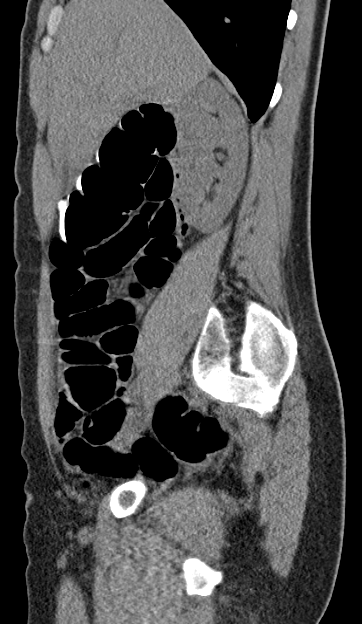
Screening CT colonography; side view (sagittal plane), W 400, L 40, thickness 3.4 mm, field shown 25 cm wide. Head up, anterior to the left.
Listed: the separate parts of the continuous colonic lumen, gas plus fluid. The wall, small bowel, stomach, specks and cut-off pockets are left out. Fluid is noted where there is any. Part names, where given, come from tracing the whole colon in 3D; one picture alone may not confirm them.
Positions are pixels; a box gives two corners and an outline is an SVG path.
Patient prone (lying on the front): fluid settles along the anterior wall.
The plane lies 6 cm right of the midline. Colon lumen: 4 pieces.
1. Transverse colon running into the hepatic flexure: outline M150 104L160 107L171 119L174 141L165 152L158 145L148 152L156 159L143 182L137 181L142 191L138 204L121 210L119 216L125 218L122 223L95 243L77 246L63 239L59 206H70L71 201L65 200L74 192L82 198L87 196L83 176L92 166L103 169L100 150L106 137L115 129L127 131L122 121L130 112L144 119L146 114L141 108Z; 3.3 cm wide; under 5% fluid, contrast-tagged, about 610 HU, up to 8 mm deep, fluid at x1=59 y1=205 x2=69 y2=239.
2. Cecum: outline M68 341H76L86 344L88 347L98 352L99 354L105 356L107 358L106 361L75 362L68 360L65 357V354H69L70 352H77L80 350L77 348H68L62 346L63 342Z; 1.1 cm wide.
3. Cecum: x1=68 y1=368 x2=114 y2=408; 2.4 cm wide.
4. Sigmoid colon: outline M174 399L181 400L185 406L178 413L179 418H185L191 412L197 414L198 418L192 427L195 433L198 434L203 430L206 419L212 420L220 433V443L204 451L196 459L180 457L162 442L155 429L157 411L168 400Z; 2.2 cm wide.